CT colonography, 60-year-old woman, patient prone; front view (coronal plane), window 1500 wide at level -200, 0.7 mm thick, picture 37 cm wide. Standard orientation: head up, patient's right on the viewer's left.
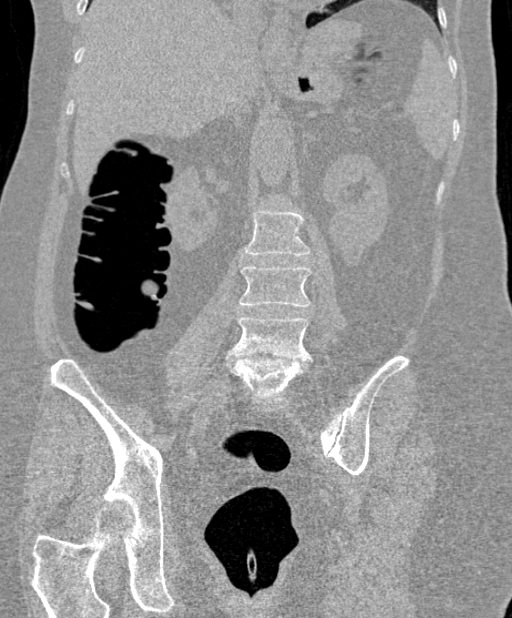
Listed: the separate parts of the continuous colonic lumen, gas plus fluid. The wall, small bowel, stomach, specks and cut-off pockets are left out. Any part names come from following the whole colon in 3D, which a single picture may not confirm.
Pixels: a box is [left, top, right, bottom], an outline [x, y, x, y, ...], a point [x, y].
The open lumen of the colon shows in 3 places.
1. Loop of colon, on the patient's right: [74, 141, 171, 351]; 4.4 cm wide; filled with gas.
2. Rectum, near the midline: outline [265, 487, 277, 490, 284, 498, 297, 542, 279, 561, 272, 583, 261, 586, 251, 596, 233, 584, 208, 544, 205, 531, 217, 510, 229, 500] (without the non-lumen island at outline [250, 547, 254, 550, 257, 558, 258, 568, 257, 578, 253, 585, 247, 577, 248, 574, 245, 563, 246, 553]); 4.3 cm wide; gas-filled, no fluid.
3. Loop of colon, near the midline: outline [249, 430, 271, 433, 282, 439, 289, 453, 287, 464, 277, 471, 273, 469, 269, 471, 259, 466, 251, 451, 246, 456, 238, 456, 224, 447, 229, 438]; 2.4 cm wide; no fluid.